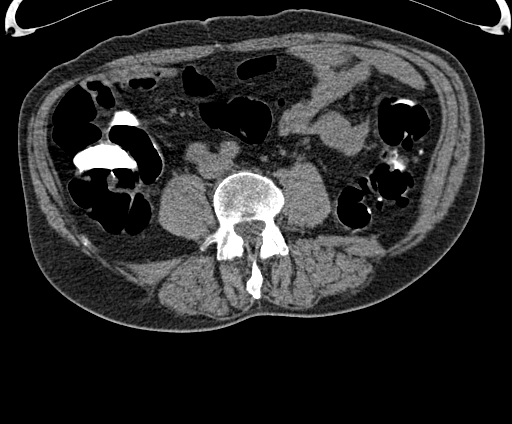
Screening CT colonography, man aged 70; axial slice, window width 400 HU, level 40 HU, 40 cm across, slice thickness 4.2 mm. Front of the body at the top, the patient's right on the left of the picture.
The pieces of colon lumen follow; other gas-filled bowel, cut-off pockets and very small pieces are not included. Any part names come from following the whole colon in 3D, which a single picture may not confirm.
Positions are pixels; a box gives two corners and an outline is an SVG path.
Position: prone, as the fluid layers on the front side.
Level: at the iliac crests. Colon lumen: 5 pieces.
1. Cecum near the ascending colon, on the patient's right: outline M97 145H117L124 151L130 164L128 170L132 183L125 182L115 173V168L109 169L103 178L110 194L128 196L121 226L116 231L105 228L95 216V208L91 203L84 206L79 204L69 187L73 180L87 186L92 183L93 172L88 168L82 170V152Z; 2.3 cm wide; about 35% fluid, tagged (1670 HU), up to 20 mm deep, fluid at x1=82 y1=145 x2=130 y2=170.
2. Cecum-ascending junction, on the patient's right: outline M137 196L141 197L146 204L148 208V216L142 226L135 229H130L127 226Z; 1.4 cm wide; filled with gas.
3. Descending colon near the sigmoid colon, on the patient's left: x1=338 y1=188 x2=369 y2=226; 1.6 cm wide; gas only.
4. Sigmoid-descending junction, on the patient's left: outline M381 167H386V173L389 175L397 171L404 178V188L398 194L402 200L405 199L404 203L398 204V199L396 197H387L381 193L380 182L376 176V172Z; 1.7 cm wide; filled with gas.
5. Sigmoid colon, on the patient's left: x1=380 y1=105 x2=427 y2=143; 1.9 cm wide; gas, with bright residue at its wall.